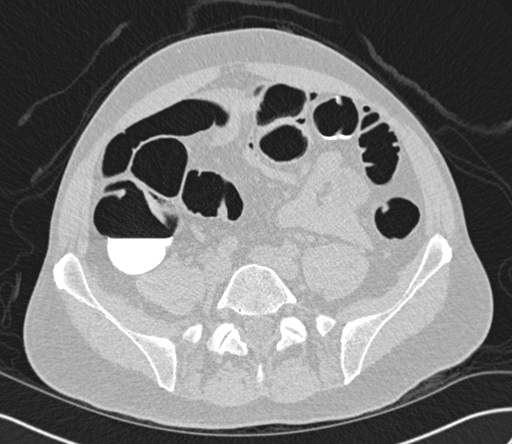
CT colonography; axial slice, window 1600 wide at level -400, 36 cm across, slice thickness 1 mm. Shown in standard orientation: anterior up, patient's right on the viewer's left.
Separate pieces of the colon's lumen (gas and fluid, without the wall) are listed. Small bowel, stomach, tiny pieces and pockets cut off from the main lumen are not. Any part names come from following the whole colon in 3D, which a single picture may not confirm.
Boxes give (left top right bottom), outlines (x y x y ...) and points (x y), in pixels.
The fluid lies against the posterior wall of the bowel, so the patient is supine (lying on the back).
The slice lies about 3 cm below the top of the iliac crests. The open lumen of the colon shows in 6 places.
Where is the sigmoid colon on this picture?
On the patient's left, (314 97 357 139), 2.4 cm wide, about 10% fluid, tagged bright, near 640 HU, up to 6 mm deep, fluid at (326 131 349 139); on the patient's left, (359 123 398 183), 1.9 cm wide, filled with gas; on the patient's left, (361 113 378 128), 0.6 cm wide, gas-filled, no fluid.
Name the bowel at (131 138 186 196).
Cecum near the ascending colon, 3.4 cm wide, gas-filled, no fluid.
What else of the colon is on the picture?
Ascending colon near the cecum, on the patient's right, outline (123 181 133 183 141 191 150 212 168 229 168 219 175 219 163 258 144 273 126 273 113 264 109 256 109 236 101 233 94 221 101 199 114 196 119 200 126 194 125 187 106 189), 4.0 cm wide, fluid fills about 40%, tagged (1060 HU), up to 27 mm deep, fluid at (109 236 170 274).
Junction of the sigmoid and descending colon, on the patient's left, (375 198 419 237), 2.2 cm wide, gas only.